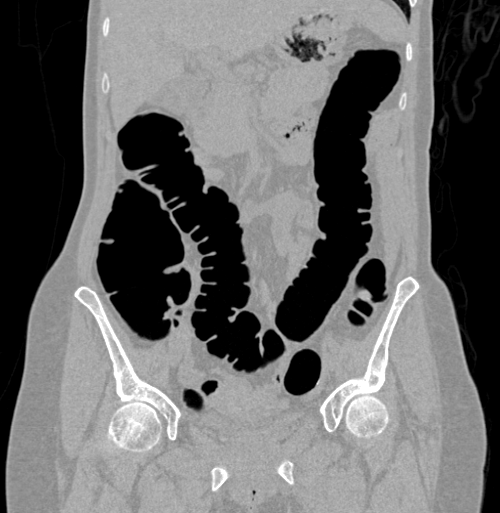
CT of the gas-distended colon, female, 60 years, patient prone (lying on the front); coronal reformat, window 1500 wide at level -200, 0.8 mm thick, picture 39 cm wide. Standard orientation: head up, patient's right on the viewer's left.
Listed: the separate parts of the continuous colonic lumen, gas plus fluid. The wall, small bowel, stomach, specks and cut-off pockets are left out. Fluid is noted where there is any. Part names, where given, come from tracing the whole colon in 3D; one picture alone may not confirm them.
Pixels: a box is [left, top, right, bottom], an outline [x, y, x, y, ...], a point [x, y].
The open lumen of the colon shows in 7 places.
Cecum near the ascending colon, on the patient's right, at outline [127, 180, 135, 181, 157, 198, 159, 207, 168, 213, 179, 233, 182, 259, 161, 271, 170, 274, 183, 268, 189, 274, 190, 286, 183, 302, 177, 304, 169, 294, 166, 296, 169, 307, 161, 319, 168, 319, 169, 327, 164, 336, 154, 339, 139, 335, 128, 324, 110, 298, 118, 291, 106, 291, 98, 271, 100, 244, 115, 241, 101, 238, 103, 229, 116, 194, 123, 192, 120, 185]: 5.0 cm wide. Transverse colon running into the right colic (hepatic) flexure, on the patient's right, at outline [154, 113, 181, 125, 177, 135, 187, 139, 183, 151, 200, 168, 201, 192, 206, 195, 214, 186, 236, 207, 240, 263, 248, 274, 242, 284, 249, 293, 226, 318, 233, 323, 242, 311, 255, 316, 262, 358, 267, 331, 283, 345, 280, 354, 251, 371, 234, 367, 237, 356, 230, 361, 227, 352, 211, 353, 207, 343, 218, 335, 202, 340, 192, 324, 195, 311, 207, 310, 195, 305, 199, 295, 207, 295, 202, 285, 217, 284, 201, 276, 214, 267, 202, 266, 203, 258, 217, 253, 199, 251, 209, 237, 191, 237, 198, 223, 188, 231, 180, 227, 173, 211, 186, 201, 170, 208, 180, 197, 165, 201, 162, 188, 142, 180, 157, 163, 134, 169, 124, 164, 119, 132, 135, 117]: 3.9 cm wide. Transverse colon near the splenic flexure, on the patient's left, at outline [366, 50, 393, 51, 399, 63, 395, 83, 377, 107, 367, 111, 370, 118, 366, 132, 358, 138, 364, 148, 365, 163, 360, 169, 366, 175, 363, 183, 370, 186, 369, 208, 356, 209, 357, 213, 369, 213, 368, 219, 360, 222, 371, 227, 369, 240, 364, 243, 367, 249, 348, 273, 321, 323, 304, 339, 294, 340, 277, 326, 277, 309, 301, 270, 316, 257, 315, 243, 327, 238, 319, 226, 320, 208, 326, 204, 317, 194, 320, 185, 314, 171, 316, 132, 340, 72, 357, 51]: 3.9 cm wide. Sigmoid colon, on the patient's left, at [284, 349, 320, 394]: 2.4 cm wide. Sigmoid colon near the descending colon, on the patient's left, at [348, 310, 363, 324]: 0.8 cm wide. Sigmoid-descending junction, on the patient's left, at [354, 300, 371, 315]: 0.8 cm wide. Sigmoid-descending junction, on the patient's left, at outline [372, 259, 379, 260, 384, 268, 384, 290, 382, 295, 384, 297, 386, 296, 377, 301, 372, 299, 373, 295, 366, 288, 362, 285, 359, 286, 356, 282, 357, 275, 361, 268]: 2.0 cm wide.